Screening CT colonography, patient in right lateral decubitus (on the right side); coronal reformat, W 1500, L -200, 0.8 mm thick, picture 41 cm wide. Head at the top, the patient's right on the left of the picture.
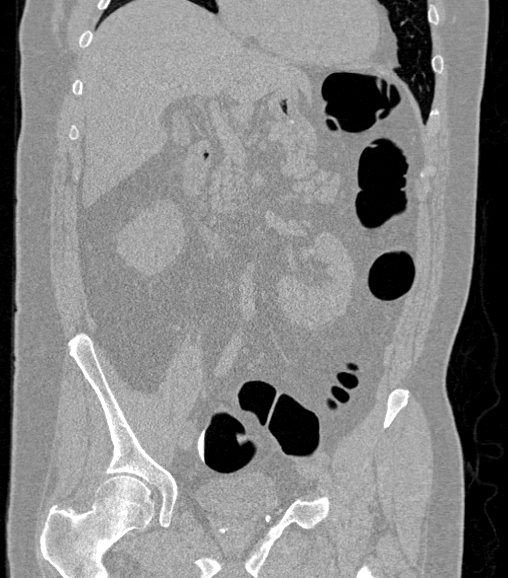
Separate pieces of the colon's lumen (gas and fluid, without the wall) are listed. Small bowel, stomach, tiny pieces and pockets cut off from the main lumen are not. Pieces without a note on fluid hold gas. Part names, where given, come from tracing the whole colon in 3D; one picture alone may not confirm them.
In pixels: boxes by their left, top, right and bottom edges, outlines as x,y pairs in turn, points as (x, y).
Colon lumen: 9 pieces.
1. Sigmoid colon, near the midline: (l=199, t=413, r=254, b=472); 3.0 cm wide; a little fluid, tagged (820 HU), up to 3 mm deep, fluid at (l=199, t=438, r=202, b=454).
2. Sigmoid colon, near the midline: outline (253,381,260,381,268,384,275,391,264,424,261,424,259,418,252,410,242,408,239,401,238,395,243,385); 2.5 cm wide.
3. Sigmoid colon, on the patient's left: (l=269, t=395, r=318, b=455); 3.6 cm wide.
4. Left colic (splenic) flexure, on the patient's left: (l=322, t=72, r=399, b=131); 4.1 cm wide.
5. Transverse colon near the left colic (splenic) flexure, on the patient's left: (l=326, t=119, r=336, b=129); 0.5 cm wide.
6. Sigmoid colon, on the patient's left: (l=332, t=387, r=348, b=401); 0.9 cm wide.
7. Sigmoid colon near the descending colon, on the patient's left: (l=337, t=372, r=357, b=388); 1.1 cm wide.
8. Transverse colon, on the patient's left: (l=356, t=139, r=407, b=227); 3.7 cm wide.
9. Descending colon, on the patient's left: (l=368, t=252, r=414, b=300); 3.5 cm wide.